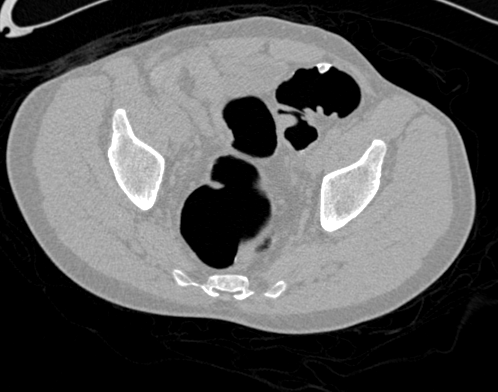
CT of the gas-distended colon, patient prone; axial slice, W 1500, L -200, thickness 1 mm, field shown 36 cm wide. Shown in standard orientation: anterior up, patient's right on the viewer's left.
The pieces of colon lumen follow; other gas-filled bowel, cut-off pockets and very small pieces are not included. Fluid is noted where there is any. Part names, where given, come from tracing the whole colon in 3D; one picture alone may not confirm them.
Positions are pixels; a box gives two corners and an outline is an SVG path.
Level: about 12 cm below the iliac crests. The open lumen of the colon shows in 4 places.
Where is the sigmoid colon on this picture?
Sigmoid colon near the rectum, near the midline, x1=223 y1=97 x2=276 y2=156, 3.1 cm wide; on the patient's left, x1=276 y1=67 x2=359 y2=117, 3.0 cm wide, gas-filled; some tagged residue lies along the wall; on the patient's left, outline M294 113H298L301 120L305 121L310 127L314 128L317 135L315 139L308 143L306 146L299 149H296L291 142L285 137V131L287 128L295 126L299 121Z, 1.6 cm wide.
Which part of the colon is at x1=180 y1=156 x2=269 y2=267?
Rectum near the sigmoid colon, 4.6 cm wide.